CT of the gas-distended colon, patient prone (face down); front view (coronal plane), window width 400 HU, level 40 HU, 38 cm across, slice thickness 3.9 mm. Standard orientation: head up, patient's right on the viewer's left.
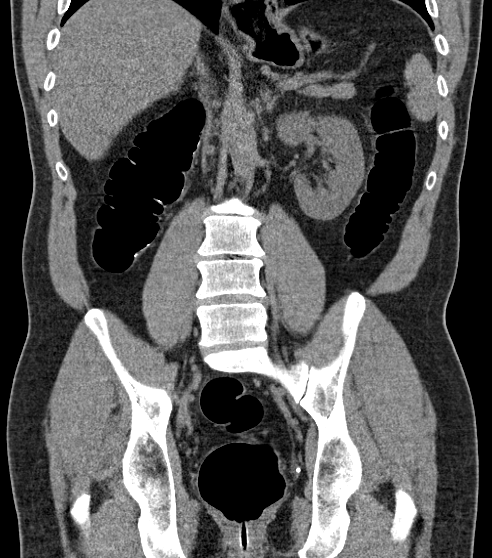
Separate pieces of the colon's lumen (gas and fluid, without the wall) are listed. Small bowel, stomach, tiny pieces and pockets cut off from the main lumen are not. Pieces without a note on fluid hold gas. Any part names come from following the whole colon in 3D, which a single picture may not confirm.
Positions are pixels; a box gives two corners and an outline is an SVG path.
5 separate pieces of colon lumen.
Right colic (hepatic) flexure running into the ascending colon, on the patient's right, at outline M188 101L200 106L202 122L189 165L178 170L182 175L179 193L166 203L153 195L149 197L161 207L158 213L149 212L156 218L146 220L156 225L152 238L130 251L131 259L124 268L108 269L96 259L94 245L98 231L104 229L98 218L100 210L105 206L112 211L117 209L105 199L116 196L106 191L107 182L114 180L112 169L123 159L136 167L138 163L129 153L133 148L141 150L136 143L139 135Z: 3.8 cm wide, gas, with bright residue at its wall. Rectum, near the midline, at x1=199 y1=444 x2=283 y2=520: 5.3 cm wide. Rectosigmoid region, near the midline, at outline M224 379L233 380L241 387V390L233 397L234 402L243 397H250L258 403L260 417L253 425L238 431L232 430L234 423L231 420L217 422L204 412L201 402L203 391L213 381Z: 2.5 cm wide. Descending colon, on the patient's left, at outline M402 132H410L413 141L409 184L395 203V209L388 213L389 220L383 222L385 229L379 233L378 241L359 252L346 242L347 226L362 198L375 195L368 188V181L371 171L377 167L376 156L381 153L377 147L378 139Z: 2.8 cm wide. Descending colon near the splenic flexure, on the patient's left, at x1=372 y1=99 x2=407 y2=132: 2.4 cm wide.